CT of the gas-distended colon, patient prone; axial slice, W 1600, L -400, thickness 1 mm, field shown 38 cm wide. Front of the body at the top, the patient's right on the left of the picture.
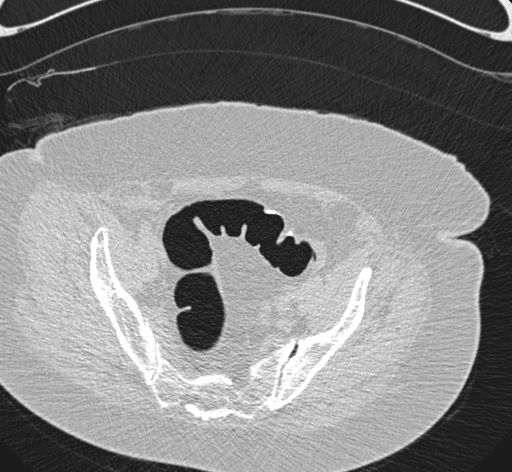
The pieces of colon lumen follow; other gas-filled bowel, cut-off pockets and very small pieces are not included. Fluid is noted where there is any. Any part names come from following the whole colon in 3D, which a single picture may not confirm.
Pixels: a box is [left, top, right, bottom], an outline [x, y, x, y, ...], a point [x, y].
Height: about 8 cm below the top of the iliac crests. Colon lumen: 2 pieces.
Colonic loop, on the patient's right, at outline [222, 200, 253, 202, 262, 206, 265, 214, 279, 216, 283, 226, 275, 244, 290, 236, 296, 245, 305, 242, 311, 249, 301, 272, 288, 275, 274, 266, 260, 251, 259, 243, 253, 245, 246, 239, 245, 222, 238, 235, 229, 235, 223, 224, 219, 226, 220, 234, 214, 234, 197, 215, 191, 220, 208, 242, 209, 262, 183, 268, 171, 261, 163, 241, 169, 219, 197, 202]: 3.1 cm wide, gas-filled; some tagged residue lies along the wall. Colonic loop at [174, 273, 223, 349]: 2.9 cm wide.